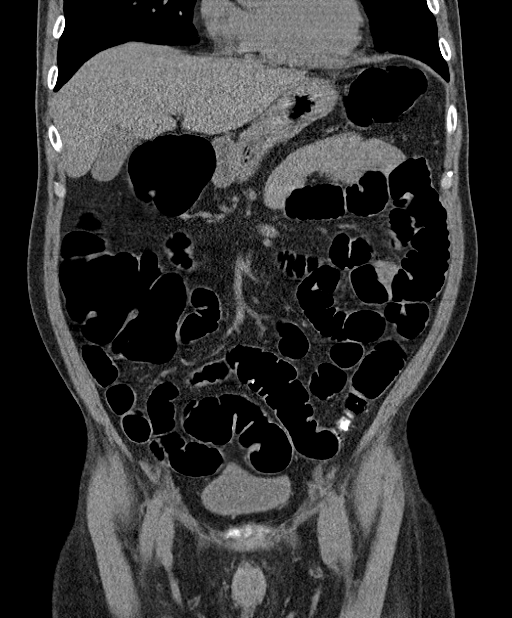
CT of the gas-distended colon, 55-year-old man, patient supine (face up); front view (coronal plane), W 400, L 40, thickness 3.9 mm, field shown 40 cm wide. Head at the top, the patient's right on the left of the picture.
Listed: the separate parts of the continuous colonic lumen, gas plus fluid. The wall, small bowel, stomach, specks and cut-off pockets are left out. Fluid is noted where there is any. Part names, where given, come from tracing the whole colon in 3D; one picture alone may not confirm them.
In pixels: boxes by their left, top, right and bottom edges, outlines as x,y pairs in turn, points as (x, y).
The open lumen of the colon shows in 8 places.
Cecum near the ascending colon, on the patient's right, at outline (148,253,155,257,157,274,144,293,151,292,161,278,170,274,179,279,183,289,183,305,173,321,173,350,157,361,127,356,124,352,131,343,129,337,115,344,130,322,140,315,139,302,128,309,110,340,98,342,85,335,84,327,101,313,83,304,79,317,71,314,60,277,63,266,74,264,79,269,93,260,120,254,128,255,132,266,136,262,139,274,142,257): 4.3 cm wide. Ascending colon, on the patient's right, at (l=64, t=232, r=100, b=255): 1.7 cm wide. Transverse colon near the hepatic flexure, on the patient's right, at (l=129, t=135, r=214, b=214): 4.7 cm wide. Sigmoid colon, near the midline, at outline (225,396,243,400,257,410,266,424,274,425,282,432,290,447,284,467,264,471,254,465,252,455,260,452,263,442,255,439,244,443,241,436,256,420,252,417,238,431,239,414,236,409,231,414,230,436,223,443,199,438,186,429,186,422,202,400,214,398,215,404,220,407,223,404,221,398): 2.9 cm wide. Sigmoid colon, on the patient's left, at outline (238,346,258,350,261,354,269,353,275,357,275,364,281,360,292,367,294,377,286,383,291,385,297,381,306,393,307,398,302,404,309,405,311,413,303,421,305,424,314,422,314,435,324,431,330,434,336,443,331,455,312,456,297,448,278,414,278,408,266,399,270,393,260,393,265,387,263,385,255,390,251,388,250,385,256,382,254,377,247,377,245,381,240,378,241,361,233,358,231,362,230,359): 2.2 cm wide. Splenic flexure running into the transverse colon, on the patient's left, at (l=347, t=69, r=413, b=124): 3.4 cm wide. Sigmoid-descending junction, on the patient's left, at outline (384,343,392,343,398,348,401,352,398,357,402,364,395,369,397,372,393,374,381,391,371,397,357,387,354,378,361,369,360,367,365,358,378,353,380,349,377,347): 2.5 cm wide. Splenic flexure, on the patient's left, at (l=413, t=72, r=425, b=91): 0.7 cm wide.